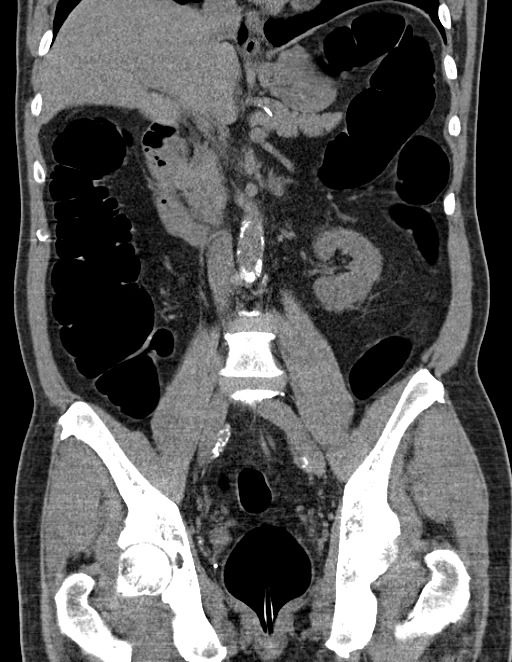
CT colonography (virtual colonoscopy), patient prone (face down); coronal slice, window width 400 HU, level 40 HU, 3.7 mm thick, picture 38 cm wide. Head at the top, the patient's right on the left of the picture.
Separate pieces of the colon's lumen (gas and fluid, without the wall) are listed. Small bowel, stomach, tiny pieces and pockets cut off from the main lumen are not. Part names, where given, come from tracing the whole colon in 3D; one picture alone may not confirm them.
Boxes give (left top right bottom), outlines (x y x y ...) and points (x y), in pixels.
Colon lumen: 10 pieces.
Colon, on the patient's right, at outline (57 166 95 177 87 180 103 190 100 202 114 201 110 218 123 216 130 236 113 246 129 245 132 252 122 258 138 261 135 278 118 284 136 285 131 293 142 290 152 307 151 327 141 343 92 376 77 361 88 358 72 353 63 339 62 331 75 322 63 324 54 313 56 295 72 294 56 290 56 264 88 259 58 252 57 243 65 241 58 224 82 216 57 217 57 204 79 198 54 197 52 182 68 179 53 176 64 174): 5.3 cm wide, gas-filled, no fluid. Colon, on the patient's right, at (55 120 124 172): 2.7 cm wide, gas-filled, no fluid. Colon, on the patient's right, at (98 358 156 415): 3.4 cm wide, gas only. Colon, near the midline, at outline (263 528 278 529 289 536 304 554 309 573 302 592 288 598 275 615 271 581 267 569 264 570 261 597 264 628 257 611 231 592 226 582 232 554 249 534): 3.0 cm wide, filled with gas. Colon, near the midline, at (240 470 269 510): 2.0 cm wide, gas-filled, no fluid. Colon, on the patient's left, at outline (404 37 406 43 422 43 430 57 433 98 428 113 377 174 353 186 334 186 322 174 327 150 340 135 351 137 347 121 351 102 368 89 383 91 371 84 372 77 383 60 400 48): 4.5 cm wide, filled with gas. Colon, on the patient's left, at outline (373 15 398 16 403 19 397 40 389 49 363 59 358 64 335 67 326 52 328 39 337 30 345 28 349 30 354 48 359 52 360 46 353 23 361 17): 2.9 cm wide, no fluid. Colon, on the patient's left, at outline (392 339 400 340 407 347 400 365 368 394 364 396 357 394 351 382 351 374 356 364 373 348): 2.3 cm wide, no fluid. Colon, on the patient's left, at (399 139 447 202): 3.4 cm wide, gas-filled, no fluid. Colon, on the patient's left, at outline (406 212 420 213 428 222 432 237 431 247 429 249 423 246 421 239 414 227 404 222 401 218 403 216 402 215 404 215): 1.1 cm wide, gas only.